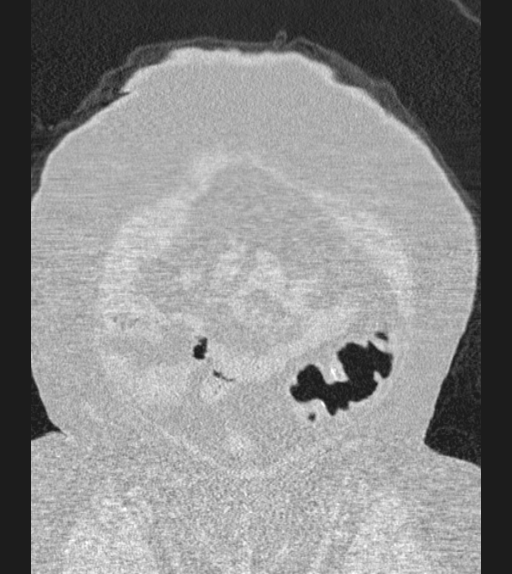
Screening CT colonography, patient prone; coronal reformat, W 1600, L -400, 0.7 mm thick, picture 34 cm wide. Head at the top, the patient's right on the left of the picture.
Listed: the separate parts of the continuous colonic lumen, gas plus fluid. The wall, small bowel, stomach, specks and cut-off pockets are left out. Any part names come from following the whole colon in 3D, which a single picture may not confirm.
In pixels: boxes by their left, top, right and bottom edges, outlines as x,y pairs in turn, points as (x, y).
The open lumen of the colon shows in one place.
1. Sigmoid-descending junction, on the patient's left: outline (369,342,378,351,385,353,390,363,384,377,377,369,373,370,372,379,376,384,370,394,358,400,349,399,345,407,338,406,333,413,318,396,299,400,292,394,293,386,295,388,299,385,298,375,309,366,318,370,326,385,346,383,350,378,339,352,348,344,367,350); 2.0 cm wide; gas only.